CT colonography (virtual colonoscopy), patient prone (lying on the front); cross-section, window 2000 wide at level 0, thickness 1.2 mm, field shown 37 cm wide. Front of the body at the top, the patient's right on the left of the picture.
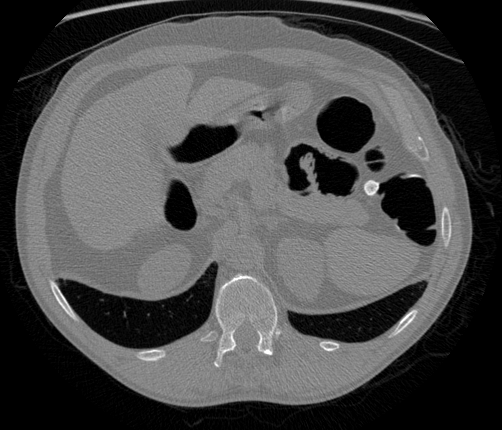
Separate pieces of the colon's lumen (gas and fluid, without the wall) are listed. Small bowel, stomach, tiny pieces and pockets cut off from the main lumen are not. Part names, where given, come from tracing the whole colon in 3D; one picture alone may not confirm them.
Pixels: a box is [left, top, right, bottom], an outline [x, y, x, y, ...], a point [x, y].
Level: about 14 cm above the iliac crests. 2 separate pieces of colon lumen.
Transverse colon near the splenic flexure, on the patient's left, at [317, 97, 374, 152]: 3.8 cm wide, gas only. Descending colon near the splenic flexure, on the patient's left, at outline [394, 177, 422, 179, 429, 190, 434, 221, 424, 229, 435, 231, 433, 241, 429, 244, 421, 244, 409, 237, 409, 231, 398, 224, 399, 219, 391, 217, 382, 208, 382, 200, 386, 193, 384, 190, 379, 193, 378, 188, 376, 190, 376, 182, 382, 184]: 3.2 cm wide, gas-filled; some tagged residue lies along the wall.